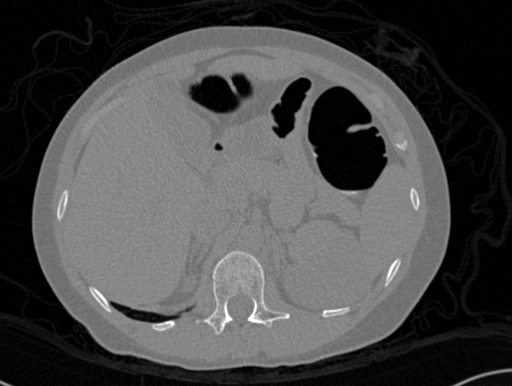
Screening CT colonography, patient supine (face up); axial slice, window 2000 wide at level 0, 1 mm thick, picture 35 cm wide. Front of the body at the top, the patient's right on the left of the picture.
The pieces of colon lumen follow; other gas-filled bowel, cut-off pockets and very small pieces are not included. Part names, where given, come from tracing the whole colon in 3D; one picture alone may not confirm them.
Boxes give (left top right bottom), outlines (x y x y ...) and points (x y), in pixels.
Height: about 11 cm above the iliac crests. The open lumen of the colon shows in 3 places.
Transverse colon running into the hepatic flexure, near the midline, at (192 76 237 111): 2.1 cm wide, gas only. Transverse colon near the hepatic flexure, near the midline, at (232 75 250 95): 0.9 cm wide, no fluid. Splenic flexure, on the patient's left, at (309 87 386 189): 3.9 cm wide, gas, with bright residue at its wall.